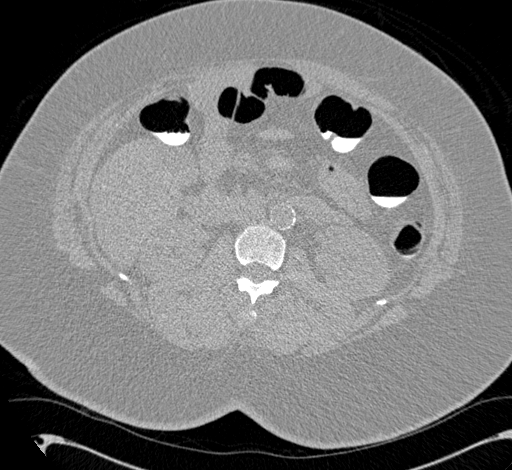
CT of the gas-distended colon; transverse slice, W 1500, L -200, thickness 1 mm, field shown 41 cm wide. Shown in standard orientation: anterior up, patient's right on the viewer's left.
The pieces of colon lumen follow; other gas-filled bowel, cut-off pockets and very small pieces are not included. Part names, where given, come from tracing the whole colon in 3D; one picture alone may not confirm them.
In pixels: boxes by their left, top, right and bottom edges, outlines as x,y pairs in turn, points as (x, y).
Position: supine (face up), as the fluid layers on the posterior side.
The slice lies about 8 cm above the iliac crests. The open lumen of the colon shows in 4 places.
1. Colonic loop, on the patient's right: (l=140, t=99, r=188, b=145); 2.9 cm wide; about 25% fluid, contrast-tagged, about 920 HU, up to 13 mm deep, fluid at (l=151, t=130, r=188, b=145).
2. Colonic loop, on the patient's left: outline (330,96,338,97,348,103,353,111,359,108,365,109,370,116,369,126,353,146,345,151,339,151,333,145,334,139,339,135,332,130,331,137,328,140,324,138,316,121,316,110,322,101); 2.7 cm wide; about 20% fluid, tagged bright, near 990 HU, up to 13 mm deep, fluid at (l=322, t=129, r=331, b=140) and (l=333, t=136, r=360, b=151).
3. Colonic loop, on the patient's left: (l=368, t=156, r=418, b=207); 3.6 cm wide; about 15% fluid, contrast-tagged, about 940 HU, up to 10 mm deep, fluid at (l=372, t=195, r=406, b=207).
4. Colonic loop, on the patient's left: (l=395, t=225, r=420, b=254); 1.7 cm wide; almost all gas.